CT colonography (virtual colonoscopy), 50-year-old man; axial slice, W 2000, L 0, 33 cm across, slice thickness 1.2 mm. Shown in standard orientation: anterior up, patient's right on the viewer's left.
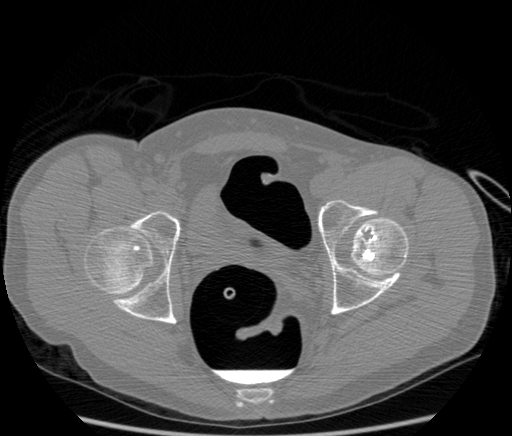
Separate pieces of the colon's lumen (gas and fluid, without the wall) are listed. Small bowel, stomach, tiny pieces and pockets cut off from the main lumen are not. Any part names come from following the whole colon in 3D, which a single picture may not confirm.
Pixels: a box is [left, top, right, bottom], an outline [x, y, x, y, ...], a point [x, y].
Patient supine (lying on the back): fluid settles along the back wall.
Height: about 13 cm below the top of the iliac crests. 2 separate pieces of colon lumen.
1. Rectum near the sigmoid colon, near the midline: [191, 265, 300, 384]; 4.0 cm wide; about 10% fluid, contrast-tagged, about 1260 HU, up to 12 mm deep, fluid at [212, 367, 293, 384].
2. Sigmoid colon, near the midline: outline [252, 156, 266, 156, 276, 164, 274, 173, 260, 172, 264, 186, 285, 182, 298, 192, 310, 226, 306, 244, 292, 248, 234, 215, 225, 205, 221, 192, 234, 165]; 3.4 cm wide; filled with gas.